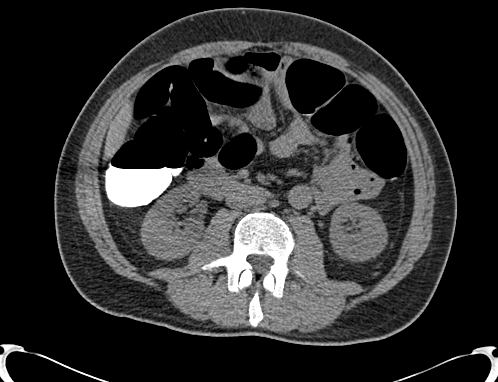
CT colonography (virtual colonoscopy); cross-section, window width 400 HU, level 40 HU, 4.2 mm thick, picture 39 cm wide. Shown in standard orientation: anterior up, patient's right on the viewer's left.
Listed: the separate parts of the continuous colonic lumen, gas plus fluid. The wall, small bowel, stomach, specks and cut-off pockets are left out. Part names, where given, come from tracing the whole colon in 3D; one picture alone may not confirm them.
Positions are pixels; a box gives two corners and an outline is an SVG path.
Patient supine (face up): fluid settles along the posterior wall.
The slice lies about 6 cm above the iliac crests. The open lumen of the colon shows in 4 places.
| Part | Side | Place | Width | Content |
| --- | --- | --- | --- | --- |
| colon | on the patient's right | x1=111 y1=110 x2=185 y2=206 | 4.3 cm | fluid fills about 45%, contrast-tagged, about 830 HU, up to 34 mm deep, fluid at x1=111 y1=163 x2=180 y2=206 |
| colon | on the patient's left | x1=287 y1=60 x2=343 y2=112 | 3.4 cm | gas-filled, no fluid |
| colon | on the patient's left | outline M353 85L362 88L373 98L375 105L373 112L355 128L348 131L335 134L319 128L314 123L313 117L344 89Z | 2.8 cm | gas-filled, no fluid |
| colon | on the patient's left | x1=357 y1=115 x2=405 y2=176 | 3.4 cm | gas-filled, no fluid |